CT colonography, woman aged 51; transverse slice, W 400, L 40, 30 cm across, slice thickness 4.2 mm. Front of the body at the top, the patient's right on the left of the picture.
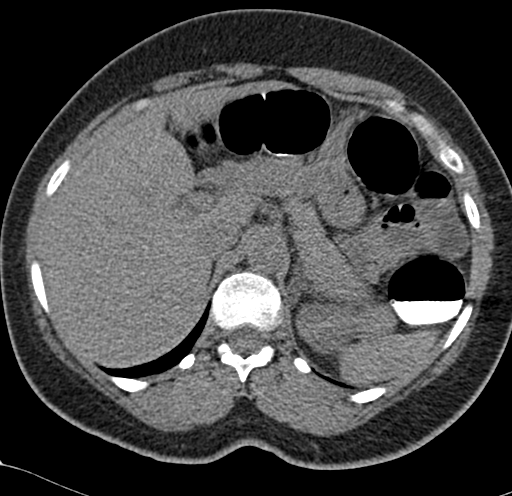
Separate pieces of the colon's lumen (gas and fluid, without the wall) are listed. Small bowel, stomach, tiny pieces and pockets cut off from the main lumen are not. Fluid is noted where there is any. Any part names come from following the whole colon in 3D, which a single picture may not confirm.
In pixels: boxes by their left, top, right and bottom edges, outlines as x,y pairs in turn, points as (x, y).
Patient supine: fluid settles along the back wall.
The slice lies about 13 cm above the top of the iliac crests. Colon lumen: 3 pieces.
| Part | Side | Place | Width | Content |
| --- | --- | --- | --- | --- |
| transverse colon running into the hepatic flexure | near the midline | (l=221, t=92, r=328, b=152) | 3.5 cm | gas |
| transverse colon near the left colic (splenic) flexure | on the patient's left | (l=349, t=120, r=415, b=191) | 3.6 cm | gas |
| descending colon | on the patient's left | (l=390, t=265, r=463, b=323) | 3.2 cm | 40% of it is fluid, tagged (670 HU), up to 16 mm deep, fluid at (l=393, t=297, r=461, b=323) |
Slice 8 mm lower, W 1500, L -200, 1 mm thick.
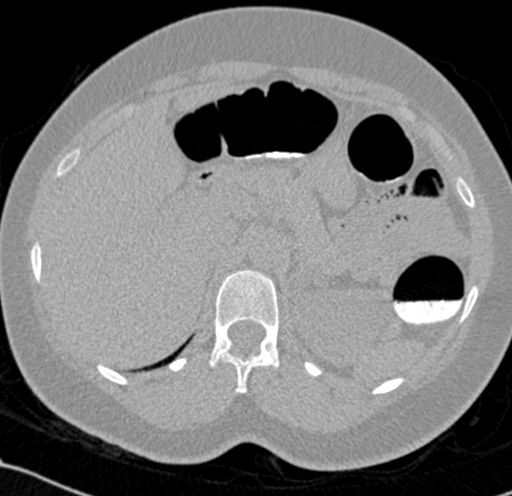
The open lumen of the colon shows in 3 places.
| Part | Side | Place | Width | Content |
| --- | --- | --- | --- | --- |
| transverse colon running into the hepatic flexure | across the midline | (l=175, t=82, r=336, b=161) | 4.0 cm | 5% of it is fluid, tagged (580 HU), up to 5 mm deep, fluid at (l=239, t=151, r=306, b=159) |
| transverse colon | on the patient's left | (l=348, t=115, r=412, b=180) | 3.4 cm | gas |
| descending colon | on the patient's left | (l=394, t=256, r=462, b=323) | 3.7 cm | 35% of it is fluid, tagged (680 HU), up to 15 mm deep, fluid at (l=394, t=298, r=461, b=323) |
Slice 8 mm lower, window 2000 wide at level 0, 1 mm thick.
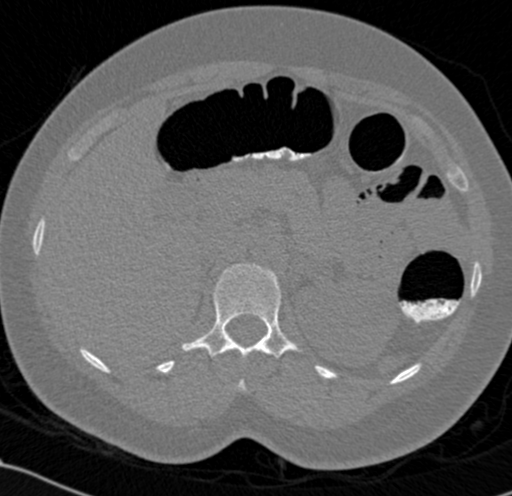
Colon lumen: 3 pieces.
| Part | Side | Place | Width | Content |
| --- | --- | --- | --- | --- |
| transverse colon running into the hepatic flexure | across the midline | (l=158, t=77, r=332, b=170) | 4.0 cm | 5% of it is fluid, tagged bright, near 580 HU, fluid at (l=233, t=146, r=314, b=160) |
| transverse colon | on the patient's left | (l=349, t=114, r=403, b=170) | 3.0 cm | gas |
| descending colon | on the patient's left | (l=399, t=251, r=463, b=322) | 3.6 cm | fluid fills about 30%, tagged (630 HU), up to 15 mm deep, fluid at (l=400, t=297, r=460, b=322) |